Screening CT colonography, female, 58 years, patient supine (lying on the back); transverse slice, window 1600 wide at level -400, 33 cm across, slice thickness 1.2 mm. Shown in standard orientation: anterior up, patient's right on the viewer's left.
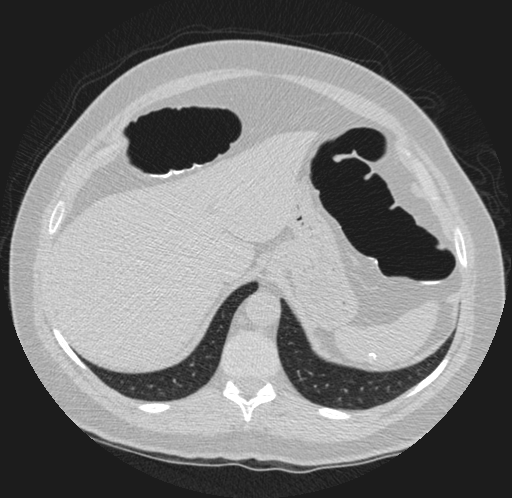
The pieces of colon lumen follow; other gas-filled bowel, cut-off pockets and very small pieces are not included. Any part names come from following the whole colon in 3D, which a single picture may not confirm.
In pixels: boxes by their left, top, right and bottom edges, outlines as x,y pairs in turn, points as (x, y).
Height: about 17 cm above the top of the iliac crests. 2 separate pieces of colon lumen.
1. Colon, on the patient's right: (l=125, t=107, r=240, b=177); 4.2 cm wide; a little fluid, contrast-tagged, about 510 HU, up to 6 mm deep, fluid at (l=157, t=169, r=183, b=177).
2. Colon, on the patient's left: outline (360,128,381,134,382,154,370,160,353,148,347,153,335,153,331,159,338,163,355,158,367,165,369,171,362,178,366,181,376,174,385,183,393,200,388,209,402,209,416,226,435,238,436,249,452,255,454,266,440,282,423,284,406,275,384,274,377,258,358,250,324,207,320,190,312,182,313,159,322,145); 3.5 cm wide; a little fluid, contrast-tagged, about 280 HU, up to 3 mm deep, fluid at (l=420, t=280, r=440, b=284).